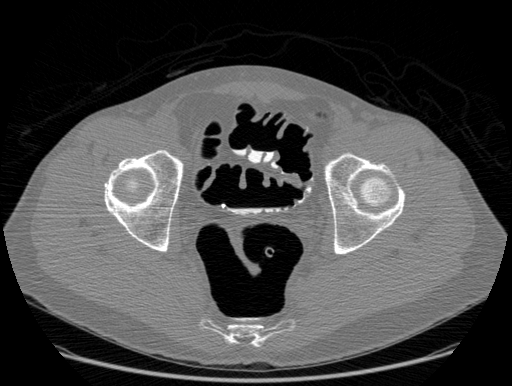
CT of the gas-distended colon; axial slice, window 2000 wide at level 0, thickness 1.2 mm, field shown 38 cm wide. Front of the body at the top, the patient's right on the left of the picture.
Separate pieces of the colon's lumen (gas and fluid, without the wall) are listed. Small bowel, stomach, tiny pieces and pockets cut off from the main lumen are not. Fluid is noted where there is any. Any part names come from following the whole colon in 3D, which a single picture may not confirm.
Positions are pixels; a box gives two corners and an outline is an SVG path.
Patient supine (lying on the back): fluid settles along the posterior wall.
Level: about 12 cm below the top of the iliac crests. 6 separate pieces of colon lumen.
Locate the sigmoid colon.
On the patient's right, x1=196 y1=166 x2=210 y2=188, 0.7 cm wide; across the midline, outline M225 164L230 169L236 165L240 167L237 186L241 190L247 187L246 170L254 169L262 174L261 184L264 188L271 185L272 178L278 187H282L284 182L300 190L302 196L293 197V204L281 211L238 213L219 207L217 203L212 204L201 195L216 178V170Z, 2.2 cm wide, about 15% fluid, tagged (580 HU), fluid at x1=218 y1=202 x2=288 y2=213; on the patient's right, x1=203 y1=138 x2=219 y2=157, 0.8 cm wide; on the patient's right, x1=205 y1=123 x2=219 y2=134, 0.7 cm wide; near the midline, outline M242 104L249 105L253 110L254 114L249 119L252 123L260 121L269 113L261 122L263 126L275 115L281 114L273 123L276 126L283 120L275 134L277 140L283 137L290 124L300 127L303 137L310 135L301 148L309 160V178L302 180L297 172L284 171L279 164L276 167L281 157L277 149L272 157V165L267 161L253 162L232 150L229 137L239 125L236 115L242 111L238 108Z, 2.7 cm wide, 15% of it is fluid, tagged bright, near 880 HU, fluid at x1=232 y1=145 x2=275 y2=165.
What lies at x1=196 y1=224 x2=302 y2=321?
Rectum near the sigmoid colon, 3.3 cm wide, under 5% fluid, contrast-tagged, about 420 HU, up to 4 mm deep, fluid at x1=233 y1=316 x2=267 y2=321.
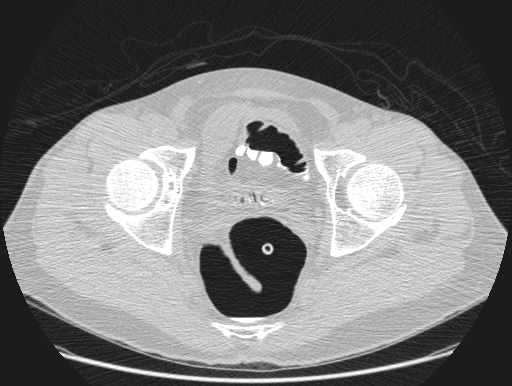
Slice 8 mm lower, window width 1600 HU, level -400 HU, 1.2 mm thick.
2 separate pieces of colon lumen.
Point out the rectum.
Across the midline, x1=200 y1=218 x2=305 y2=323, 4.2 cm wide, under 5% fluid, contrast-tagged, about 540 HU, up to 7 mm deep, fluid at x1=227 y1=315 x2=268 y2=323.
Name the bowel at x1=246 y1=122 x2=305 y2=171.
Sigmoid colon, 2.0 cm wide, fluid fills about 20%, contrast-tagged, about 910 HU, up to 12 mm deep, fluid at x1=248 y1=148 x2=273 y2=164.
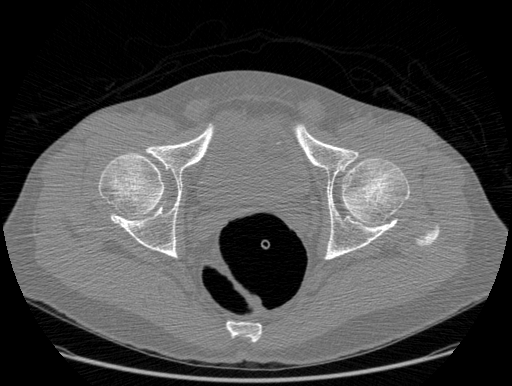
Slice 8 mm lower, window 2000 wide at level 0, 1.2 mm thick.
2 separate pieces of colon lumen.
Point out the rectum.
Near the midline, outline M206 267L214 269L230 282L232 289L243 298L246 304L245 307L248 310L243 313L234 312L222 306L213 297L203 282V270Z, 1.6 cm wide; near the midline, x1=220 y1=213 x2=306 y2=308, 5.2 cm wide.